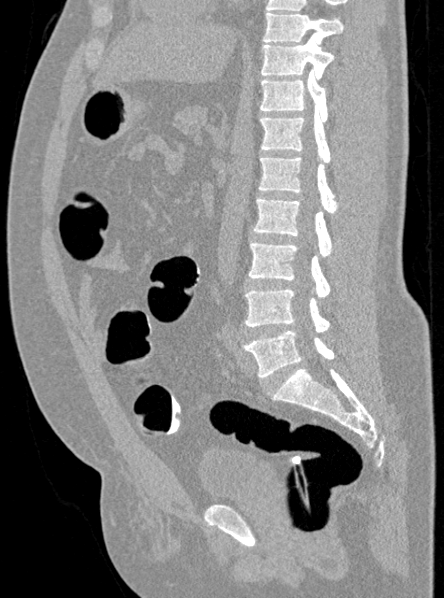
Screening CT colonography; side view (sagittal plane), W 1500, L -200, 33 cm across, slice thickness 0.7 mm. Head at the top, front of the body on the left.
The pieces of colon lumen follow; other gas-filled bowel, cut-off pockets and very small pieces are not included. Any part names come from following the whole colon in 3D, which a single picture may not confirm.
Boxes give (left top right bottom), outlines (x y x y ...) and points (x y), in pixels.
Patient supine (face up): fluid settles along the back wall.
The plane lies in the midline. 5 separate pieces of colon lumen.
1. Transverse colon: (60 194 107 259); 2.9 cm wide; gas only.
2. Sigmoid colon: (106 311 149 363); 2.7 cm wide; gas only.
3. Sigmoid colon: (135 385 179 432); 2.5 cm wide; about 20% fluid, contrast-tagged, about 1000 HU, up to 9 mm deep, fluid at (168 397 179 432).
4. Sigmoid colon: (148 257 197 321); 2.5 cm wide; no fluid.
5. Rectum near the sigmoid colon: outline (223 401 238 402 277 421 281 419 288 423 291 433 305 425 330 430 359 455 361 468 357 477 328 489 328 512 322 527 305 530 294 524 288 484 292 471 292 486 310 514 310 482 302 461 321 454 298 449 269 452 252 439 240 441 235 431 225 434 210 418 211 410); 3.0 cm wide; gas-filled, no fluid.